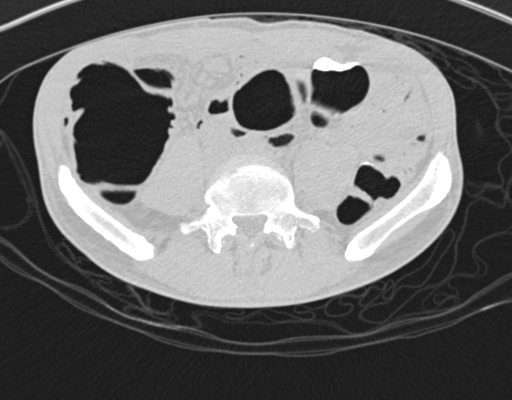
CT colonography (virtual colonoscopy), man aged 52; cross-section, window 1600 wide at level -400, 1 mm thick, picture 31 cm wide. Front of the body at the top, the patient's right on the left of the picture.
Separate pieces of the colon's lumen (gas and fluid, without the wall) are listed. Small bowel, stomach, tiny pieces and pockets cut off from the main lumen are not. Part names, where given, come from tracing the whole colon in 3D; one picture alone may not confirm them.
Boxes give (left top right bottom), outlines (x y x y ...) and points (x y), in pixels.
The fluid lies against the front wall of the bowel, so the patient is prone (face down).
The slice lies about 1 cm below the top of the iliac crests. Colon lumen: 6 pieces.
1. Cecum near the ascending colon, on the patient's right: (71 63 173 183); 5.3 cm wide; 5% of it is fluid, untagged (0 HU), up to 8 mm deep, fluid at (118 63 170 75).
2. Upper cecum or lowest ascending colon, on the patient's right: (103 192 133 202); 0.7 cm wide; gas-filled, no fluid.
3. Sigmoid colon, near the midline: (233 71 293 129); 3.2 cm wide; filled with gas.
4. Sigmoid colon, on the patient's left: (312 59 368 110); 2.7 cm wide; 15% of it is fluid, contrast-tagged, about 1300 HU, up to 8 mm deep, fluid at (314 59 355 71).
5. Sigmoid-descending junction, on the patient's left: (337 196 368 223); 1.4 cm wide; gas only.
6. Sigmoid-descending junction, on the patient's left: outline (362 166 372 168 380 173 385 180 392 177 395 178 399 183 396 191 388 197 379 195 373 198 355 183 357 173); 1.4 cm wide; gas only.